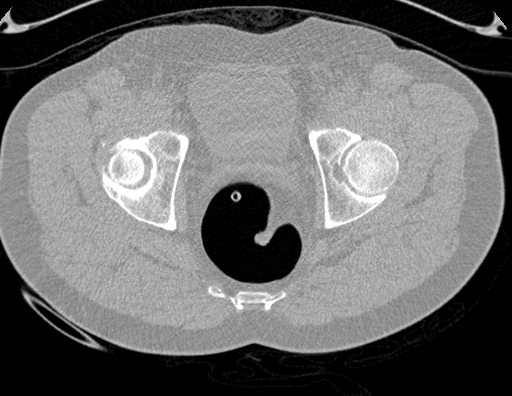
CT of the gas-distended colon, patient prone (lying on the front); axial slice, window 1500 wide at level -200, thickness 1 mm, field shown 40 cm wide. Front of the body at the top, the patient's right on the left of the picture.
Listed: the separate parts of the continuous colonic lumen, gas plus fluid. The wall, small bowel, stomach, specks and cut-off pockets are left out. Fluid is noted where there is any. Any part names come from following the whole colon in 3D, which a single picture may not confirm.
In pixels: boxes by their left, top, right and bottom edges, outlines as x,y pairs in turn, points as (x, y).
The slice lies about 13 cm below the iliac crests. The open lumen of the colon shows in one place.
Rectum, near the midline, at (l=202, t=184, r=300, b=282): 4.3 cm wide.